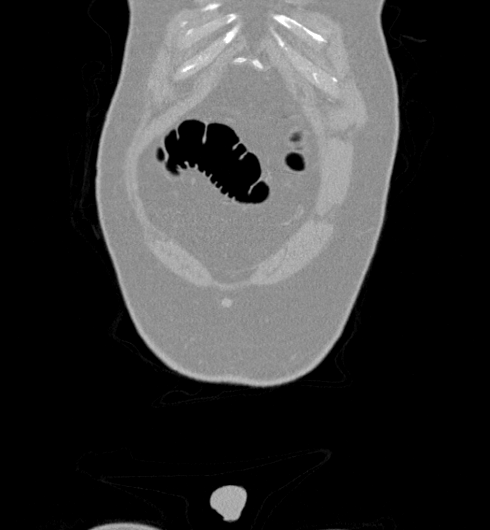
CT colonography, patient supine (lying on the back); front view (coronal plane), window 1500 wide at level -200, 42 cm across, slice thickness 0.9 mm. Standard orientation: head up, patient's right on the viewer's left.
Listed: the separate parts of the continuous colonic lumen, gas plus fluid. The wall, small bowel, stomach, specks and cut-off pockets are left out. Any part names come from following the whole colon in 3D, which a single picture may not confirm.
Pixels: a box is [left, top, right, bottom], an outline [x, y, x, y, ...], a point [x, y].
2 separate pieces of colon lumen.
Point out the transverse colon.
On the patient's right, outline [192, 120, 204, 125, 202, 144, 207, 140, 211, 123, 225, 125, 233, 131, 238, 140, 231, 149, 235, 150, 239, 144, 245, 149, 237, 159, 241, 160, 249, 152, 259, 165, 259, 176, 249, 186, 247, 194, 263, 182, 268, 189, 264, 199, 247, 202, 229, 196, 227, 191, 221, 191, 222, 185, 216, 185, 217, 180, 212, 182, 213, 174, 206, 175, 197, 163, 191, 166, 185, 160, 185, 167, 175, 165, 176, 172, 168, 168, 165, 139, 174, 131, 178, 140, 181, 123], 3.0 cm wide, no fluid; on the patient's left, [286, 153, 302, 169], 1.2 cm wide, filled with gas.